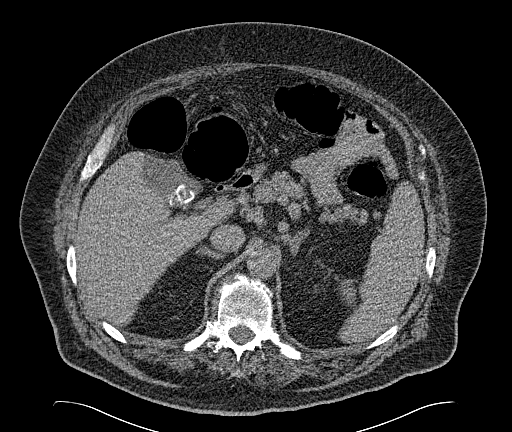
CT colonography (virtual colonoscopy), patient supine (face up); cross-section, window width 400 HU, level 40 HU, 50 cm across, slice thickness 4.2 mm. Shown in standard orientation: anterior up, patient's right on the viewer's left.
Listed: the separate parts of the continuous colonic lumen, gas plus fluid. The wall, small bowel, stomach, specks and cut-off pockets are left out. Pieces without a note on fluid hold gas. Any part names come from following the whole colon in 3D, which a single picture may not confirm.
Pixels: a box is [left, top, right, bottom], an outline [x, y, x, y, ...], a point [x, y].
Level: about 14 cm above the iliac crests. The open lumen of the colon shows in 5 places.
1. Colonic loop, on the patient's right: [128, 98, 185, 151]; 4.7 cm wide.
2. Colonic loop, on the patient's right: [184, 119, 246, 180]; 4.5 cm wide.
3. Colonic loop, on the patient's left: outline [283, 88, 286, 90, 284, 101, 282, 103, 281, 108, 279, 108, 276, 104, 275, 97, 277, 92]; 0.9 cm wide.
4. Colonic loop, on the patient's left: [286, 85, 341, 133]; 3.2 cm wide.
5. Colonic loop, on the patient's left: [349, 166, 385, 196]; 2.6 cm wide.
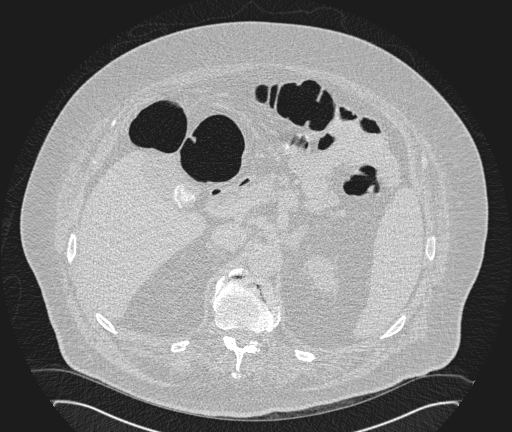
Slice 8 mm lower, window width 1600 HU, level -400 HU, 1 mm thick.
6 separate pieces of colon lumen.
1. Colonic loop, on the patient's right: [129, 101, 186, 152]; 4.5 cm wide.
2. Colonic loop, on the patient's right: [180, 115, 244, 181]; 4.8 cm wide.
3. Colonic loop, near the midline: [256, 85, 266, 102]; 1.1 cm wide.
4. Colonic loop, on the patient's left: [270, 86, 276, 107]; 0.5 cm wide.
5. Colonic loop, on the patient's left: [277, 80, 333, 130]; 3.3 cm wide.
6. Colonic loop, on the patient's left: outline [365, 166, 369, 166, 374, 169, 374, 181, 377, 185, 376, 186, 378, 187, 376, 190, 377, 191, 375, 191, 376, 185, 372, 183, 366, 188, 363, 193, 347, 193, 344, 189, 344, 185, 354, 175, 368, 175, 361, 170, 361, 168]; 1.8 cm wide.
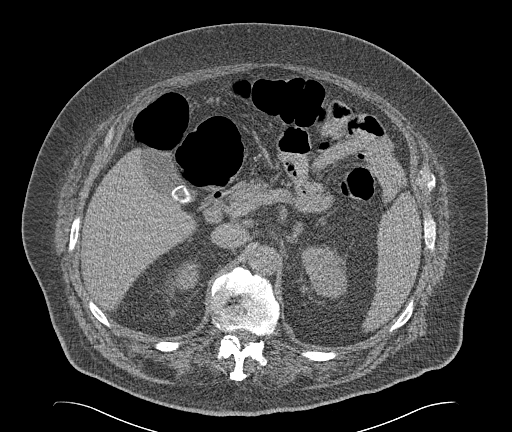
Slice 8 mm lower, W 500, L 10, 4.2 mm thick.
5 separate pieces of colon lumen.
1. Colonic loop, on the patient's right: [134, 93, 187, 148]; 3.8 cm wide.
2. Colonic loop, on the patient's right: [176, 117, 242, 184]; 5.3 cm wide.
3. Colonic loop, near the midline: [238, 83, 249, 94]; 0.9 cm wide.
4. Colonic loop, on the patient's left: [253, 79, 323, 125]; 3.1 cm wide.
5. Colonic loop, on the patient's left: [348, 168, 373, 198]; 2.1 cm wide.